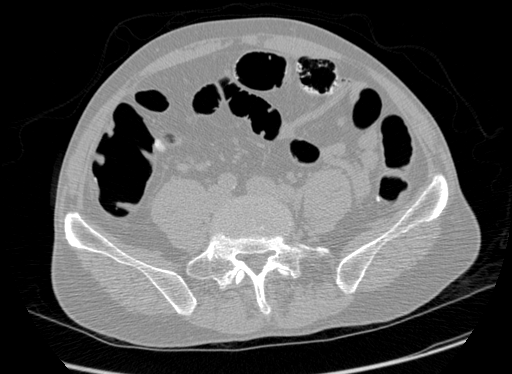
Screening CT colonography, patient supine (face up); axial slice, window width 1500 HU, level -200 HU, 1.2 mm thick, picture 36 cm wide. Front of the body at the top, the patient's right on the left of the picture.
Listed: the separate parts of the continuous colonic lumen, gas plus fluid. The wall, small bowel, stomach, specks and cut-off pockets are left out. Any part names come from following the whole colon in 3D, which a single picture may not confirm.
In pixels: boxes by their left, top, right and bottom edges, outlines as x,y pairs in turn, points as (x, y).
Level: about 2 cm below the top of the iliac crests. Colon lumen: 5 pieces.
Cecum near the ascending colon, on the patient's right, at outline (122,103,130,106,141,118,153,142,151,151,139,149,151,170,140,198,136,202,114,201,116,210,120,208,127,212,115,215,100,202,100,187,93,163,99,166,105,163,105,155,97,149,104,134,108,138,114,134,113,115): 3.2 cm wide, gas only. Sigmoid colon, near the midline, at (l=236, t=52, r=285, b=89): 2.6 cm wide, gas-filled, no fluid. Sigmoid colon, on the patient's left, at outline (301,58,303,58,305,60,306,59,308,61,310,60,316,60,317,61,315,63,317,68,321,67,326,68,328,66,328,62,326,61,323,63,323,61,325,60,328,61,329,63,332,63,333,66,331,72,334,74,334,77,328,86,328,88,326,86,324,87,324,91,323,92,320,92,317,88,315,88,311,84,309,85,302,82,301,78,305,77,309,77,310,78,312,74,308,70,309,69,308,68,305,67,302,68,303,65,299,61): 1.4 cm wide, gas-filled; some tagged residue lies along the wall. Sigmoid-descending junction, on the patient's left, at (l=380, t=178, r=406, b=199): 1.4 cm wide, gas only. Sigmoid-descending junction, on the patient's left, at (l=381, t=116, r=411, b=166): 1.9 cm wide, gas-filled, no fluid.